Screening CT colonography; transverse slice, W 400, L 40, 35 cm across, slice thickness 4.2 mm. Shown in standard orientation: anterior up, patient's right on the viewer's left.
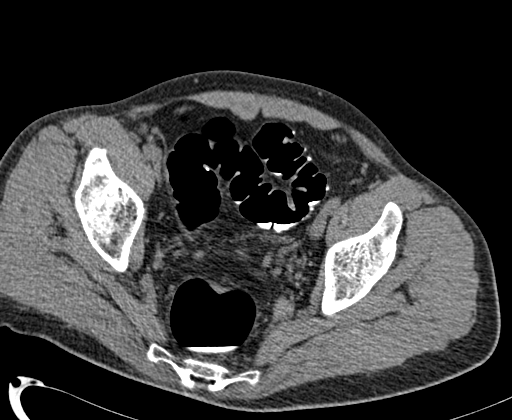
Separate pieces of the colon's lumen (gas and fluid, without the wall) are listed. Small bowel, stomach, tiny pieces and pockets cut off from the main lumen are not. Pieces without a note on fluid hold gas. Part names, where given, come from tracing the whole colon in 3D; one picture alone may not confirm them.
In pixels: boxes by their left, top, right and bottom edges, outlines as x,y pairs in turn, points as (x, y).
Patient supine: fluid settles along the back wall.
The slice lies about 12 cm below the top of the iliac crests. The open lumen of the colon shows in 4 places.
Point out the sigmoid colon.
Across the midline, outline (188,136,200,138,213,154,228,146,238,154,249,150,261,168,255,185,268,185,267,197,283,193,293,213,295,197,309,190,294,182,306,166,314,169,312,179,325,179,323,193,306,202,292,225,265,228,240,209,252,194,233,196,231,184,242,171,236,168,228,176,221,160,202,161,201,168,215,178,218,202,210,218,190,223,180,211,168,165), 2.6 cm wide, under 5% fluid, contrast-tagged, about 680 HU, up to 8 mm deep, fluid at (l=256, t=220, r=293, b=230); near the midline, outline (266,125,280,126,287,131,280,140,282,146,296,144,301,149,300,153,290,161,295,163,301,158,303,161,289,175,270,169,268,162,271,158,268,155,262,156,254,143), 1.7 cm wide.
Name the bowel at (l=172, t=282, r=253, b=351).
Rectum, 4.0 cm wide, about 5% fluid, tagged (570 HU), up to 5 mm deep, fluid at (l=188, t=344, r=235, b=351).
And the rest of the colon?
Cecum near the ascending colon, on the patient's right, (l=208, t=121, r=228, b=135), 1.0 cm wide.
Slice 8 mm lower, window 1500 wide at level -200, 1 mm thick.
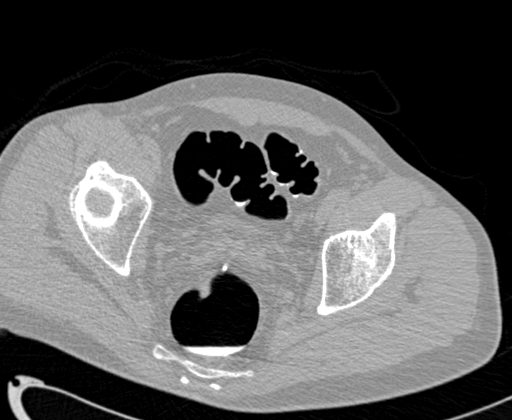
Colon lumen: 3 pieces.
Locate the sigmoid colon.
Near the midline, outline (213,131,236,134,241,140,240,149,246,142,258,148,266,168,259,175,265,180,258,186,273,186,267,197,270,201,276,196,283,198,286,208,283,217,266,218,248,212,246,206,251,199,236,200,231,193,241,177,235,174,224,186,219,181,222,172,219,167,213,177,201,167,197,170,200,177,212,184,202,202,194,203,183,196,174,173,177,151,194,132,204,133,205,141,210,143), 2.2 cm wide; near the midline, outline (273,133,297,147,294,156,302,155,305,157,299,164,301,168,309,162,313,162,317,174,312,179,316,185,311,193,301,191,293,193,290,188,296,182,294,179,286,182,277,179,279,173,272,169,268,151,265,148,268,136), 1.8 cm wide, gas-filled; some tagged residue lies along the wall.
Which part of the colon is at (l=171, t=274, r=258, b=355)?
Rectum, 4.2 cm wide, 10% of it is fluid, contrast-tagged, about 810 HU, up to 8 mm deep, fluid at (l=183, t=344, r=244, b=355).
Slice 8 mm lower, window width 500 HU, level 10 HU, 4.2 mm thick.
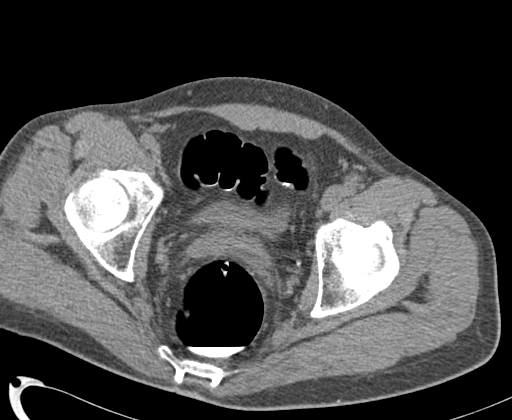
3 separate pieces of colon lumen.
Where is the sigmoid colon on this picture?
On the patient's right, outline (210,132,232,135,240,142,240,149,250,145,263,154,266,170,258,174,263,181,251,196,239,190,242,182,239,177,234,179,231,186,222,186,220,170,216,172,213,182,205,182,194,171,191,177,195,185,182,176,190,144,199,137,206,141), 2.6 cm wide; near the midline, (l=279, t=152, r=304, b=185), 1.4 cm wide.
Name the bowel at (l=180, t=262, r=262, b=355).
Rectum, 4.7 cm wide, 10% of it is fluid, tagged bright, near 940 HU, up to 8 mm deep, fluid at (l=188, t=345, r=243, b=355).